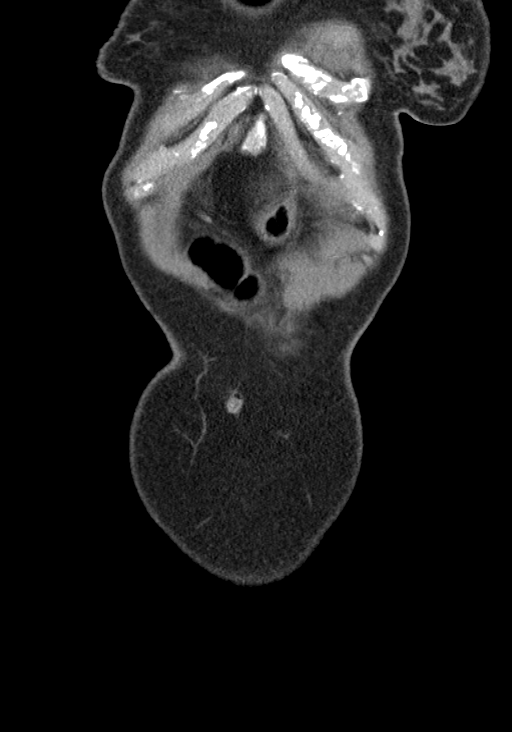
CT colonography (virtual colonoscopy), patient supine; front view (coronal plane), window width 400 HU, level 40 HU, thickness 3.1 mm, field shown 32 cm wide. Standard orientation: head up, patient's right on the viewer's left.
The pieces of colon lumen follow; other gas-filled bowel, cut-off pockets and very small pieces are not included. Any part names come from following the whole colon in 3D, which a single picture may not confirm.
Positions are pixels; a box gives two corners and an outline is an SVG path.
One piece of colon lumen.
Transverse colon near the hepatic flexure, on the patient's right, at x1=210 y1=251 x2=236 y2=278: 1.3 cm wide, gas-filled, no fluid.